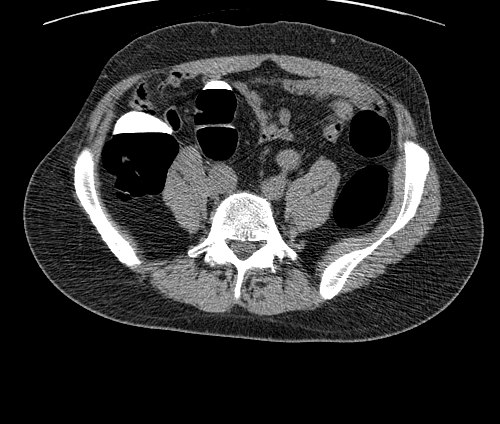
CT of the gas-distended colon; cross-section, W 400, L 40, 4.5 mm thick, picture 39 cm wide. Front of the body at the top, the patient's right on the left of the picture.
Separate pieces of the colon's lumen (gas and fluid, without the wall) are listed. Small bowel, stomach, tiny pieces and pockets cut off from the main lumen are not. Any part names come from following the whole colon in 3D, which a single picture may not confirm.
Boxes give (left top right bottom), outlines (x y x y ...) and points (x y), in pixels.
The fluid lies against the front wall of the bowel, so the patient is prone.
Level: about 3 cm below the top of the iliac crests. The open lumen of the colon shows in 6 places.
| Part | Side | Place | Width | Content |
| --- | --- | --- | --- | --- |
| cecum near the ascending colon | on the patient's right | (105 149 120 170) | 1.0 cm | filled with gas |
| cecum near the ascending colon | on the patient's right | (113 112 177 195) | 3.5 cm | fluid fills about 25%, contrast-tagged, about 780 HU, up to 20 mm deep, fluid at (113 112 170 136) |
| sigmoid colon | near the midline | (197 81 234 123) | 2.4 cm | 15% of it is fluid, tagged bright, near 1680 HU, up to 9 mm deep, fluid at (203 81 230 91) |
| sigmoid colon | near the midline | (198 128 236 157) | 2.2 cm | no fluid |
| sigmoid-descending junction | on the patient's left | (334 167 385 225) | 3.2 cm | filled with gas |
| sigmoid colon | on the patient's left | (350 112 389 155) | 2.7 cm | filled with gas |